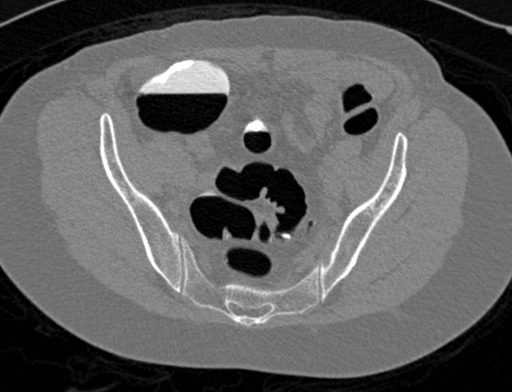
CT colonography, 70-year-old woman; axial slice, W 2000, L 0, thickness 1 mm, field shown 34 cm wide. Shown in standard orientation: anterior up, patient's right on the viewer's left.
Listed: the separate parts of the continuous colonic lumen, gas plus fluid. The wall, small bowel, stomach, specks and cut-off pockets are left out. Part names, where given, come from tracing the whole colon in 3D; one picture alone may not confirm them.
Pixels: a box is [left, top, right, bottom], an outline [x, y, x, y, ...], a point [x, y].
The fluid lies against the front wall of the bowel, so the patient is prone (lying on the front).
Level: about 8 cm below the top of the iliac crests. Colon lumen: 7 pieces.
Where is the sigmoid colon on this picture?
Near the midline, [190, 197, 254, 238], 2.3 cm wide, gas-filled; some tagged residue lies along the wall; near the midline, outline [253, 163, 269, 165, 275, 172, 279, 169, 286, 170, 302, 189, 304, 213, 292, 228, 277, 230, 280, 222, 276, 214, 282, 215, 286, 209, 269, 196, 266, 197, 266, 185, 260, 188, 258, 196, 250, 199, 231, 196, 217, 186, 216, 180, 224, 168, 239, 174], 1.9 cm wide, filled with gas; near the midline, [244, 121, 270, 151], 1.7 cm wide, 35% of it is fluid, tagged bright, near 1280 HU, up to 9 mm deep, fluid at [245, 121, 267, 133]; on the patient's left, [344, 85, 370, 110], 1.3 cm wide, filled with gas; on the patient's left, [344, 109, 376, 133], 1.2 cm wide, gas-filled, no fluid.
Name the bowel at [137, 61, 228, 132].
Cecum, 4.6 cm wide, about 45% fluid, contrast-tagged, about 720 HU, up to 24 mm deep, fluid at [140, 61, 228, 96].
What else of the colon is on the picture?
Rectosigmoid region, near the midline, [228, 249, 269, 274], 1.5 cm wide, gas-filled, no fluid.